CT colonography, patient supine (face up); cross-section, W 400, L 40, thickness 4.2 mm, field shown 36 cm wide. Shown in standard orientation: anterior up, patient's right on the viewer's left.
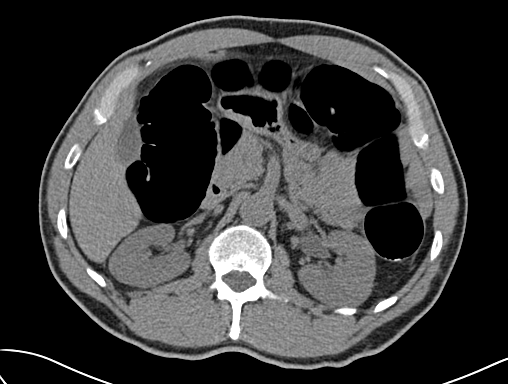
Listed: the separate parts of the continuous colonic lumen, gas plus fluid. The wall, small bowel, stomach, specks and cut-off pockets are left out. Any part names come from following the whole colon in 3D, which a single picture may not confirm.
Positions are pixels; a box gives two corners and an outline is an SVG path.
Level: about 10 cm above the iliac crests. Colon lumen: 7 pieces.
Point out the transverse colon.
Transverse colon running into the right colic (hepatic) flexure, on the patient's right, x1=128 y1=67 x2=215 y2=221, 4.2 cm wide, gas only; near the midline, x1=216 y1=63 x2=245 y2=87, 1.5 cm wide, gas-filled, no fluid; on the patient's left, x1=265 y1=64 x2=287 y2=87, 1.5 cm wide, gas-filled, no fluid; on the patient's left, x1=292 y1=108 x2=309 y2=127, 0.9 cm wide, gas only; on the patient's left, outline M332 66L349 71L385 92L392 102V110L398 113L396 125L360 144H352L340 136L352 134L350 129L331 130L329 125L338 113L333 105H326L327 115L322 123L315 120L303 100L305 85L316 69L325 67L320 75L325 77Z, 3.6 cm wide, filled with gas.
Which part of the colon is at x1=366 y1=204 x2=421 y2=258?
Descending colon, 3.5 cm wide, gas only.
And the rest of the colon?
Descending colon, on the patient's left, x1=357 y1=140 x2=402 y2=202, 3.0 cm wide, gas-filled, no fluid.